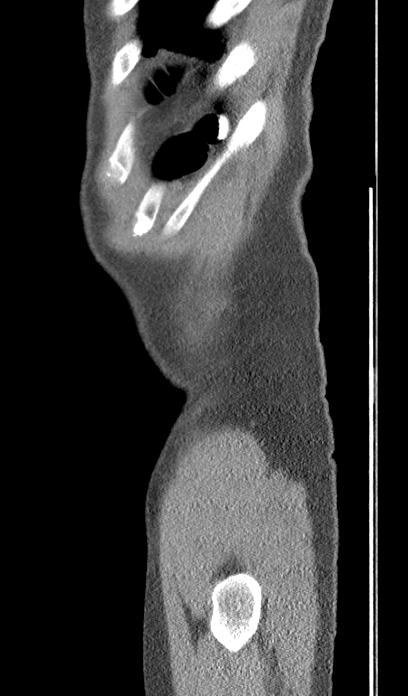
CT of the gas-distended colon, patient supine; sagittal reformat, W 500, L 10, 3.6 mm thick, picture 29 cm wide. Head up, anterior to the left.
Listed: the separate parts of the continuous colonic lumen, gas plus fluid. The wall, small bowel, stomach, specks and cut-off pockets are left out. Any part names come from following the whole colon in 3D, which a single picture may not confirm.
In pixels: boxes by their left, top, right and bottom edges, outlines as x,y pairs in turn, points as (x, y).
The plane lies 14 cm left of the midline. 2 separate pieces of colon lumen.
1. Colon: (l=160, t=135, r=204, b=174); 2.2 cm wide; gas only.
2. Colon: (l=198, t=116, r=225, b=141); 1.2 cm wide; 30% of it is fluid, tagged bright, near 660 HU, up to 7 mm deep, fluid at (l=216, t=119, r=225, b=138).